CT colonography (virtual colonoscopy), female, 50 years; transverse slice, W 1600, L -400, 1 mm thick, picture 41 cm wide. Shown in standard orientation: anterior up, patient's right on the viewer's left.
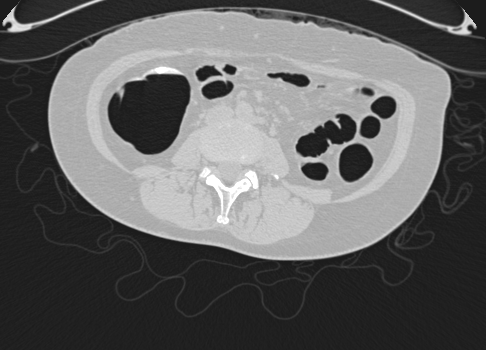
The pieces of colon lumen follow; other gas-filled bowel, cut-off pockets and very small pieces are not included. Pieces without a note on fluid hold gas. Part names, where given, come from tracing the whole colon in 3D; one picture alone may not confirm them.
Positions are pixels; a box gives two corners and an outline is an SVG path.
The fluid lies against the anterior wall of the bowel, so the patient is prone.
Height: about 3 cm above the top of the iliac crests. The open lumen of the colon shows in 2 places.
Colon, on the patient's right, at x1=108 y1=67 x2=189 y2=153: 5.3 cm wide, fluid fills about 5%, contrast-tagged, about 460 HU, up to 8 mm deep, fluid at x1=149 y1=67 x2=180 y2=75. Colon, on the patient's left, at x1=340 y1=144 x2=371 y2=180: 2.6 cm wide.